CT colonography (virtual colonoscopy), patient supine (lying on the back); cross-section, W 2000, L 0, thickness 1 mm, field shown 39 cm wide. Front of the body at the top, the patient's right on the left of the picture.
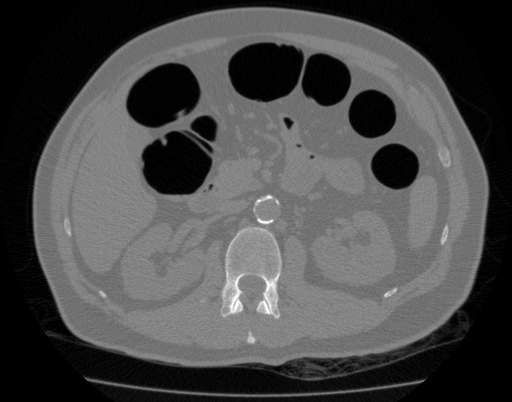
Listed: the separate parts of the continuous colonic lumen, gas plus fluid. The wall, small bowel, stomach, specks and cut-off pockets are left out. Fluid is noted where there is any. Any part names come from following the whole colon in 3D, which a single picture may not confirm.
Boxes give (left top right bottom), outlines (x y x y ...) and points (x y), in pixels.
Level: about 9 cm above the iliac crests. 7 separate pieces of colon lumen.
1. Transverse colon near the hepatic flexure, on the patient's right: (127 64 199 126); 3.8 cm wide.
2. Ascending colon near the hepatic flexure, on the patient's right: (143 132 210 193); 4.0 cm wide.
3. Hepatic flexure, on the patient's right: (192 116 215 140); 1.4 cm wide.
4. Transverse colon, near the midline: (229 43 302 101); 4.2 cm wide.
5. Transverse colon, on the patient's left: (302 54 350 105); 3.4 cm wide.
6. Transverse colon near the splenic flexure, on the patient's left: (349 90 395 137); 3.4 cm wide.
7. Descending colon near the splenic flexure, on the patient's left: (372 144 417 188); 3.1 cm wide.